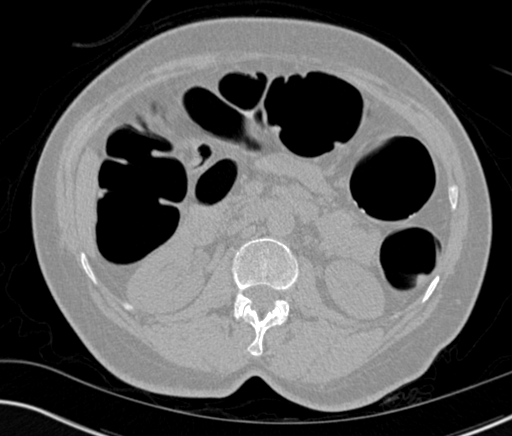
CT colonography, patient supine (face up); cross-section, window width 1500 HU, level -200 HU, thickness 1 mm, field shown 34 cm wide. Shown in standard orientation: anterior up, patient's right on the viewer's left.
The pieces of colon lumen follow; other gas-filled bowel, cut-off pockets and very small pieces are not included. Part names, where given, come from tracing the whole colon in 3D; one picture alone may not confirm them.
Positions are pixels; a box gives two corners and an outline is an SVG path.
The slice lies about 10 cm above the top of the iliac crests. The open lumen of the colon shows in 4 places.
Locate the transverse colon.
On the patient's left, x1=264 y1=72 x2=362 y2=156, 4.7 cm wide, no fluid; on the patient's left, x1=350 y1=137 x2=434 y2=220, 4.6 cm wide, no fluid.
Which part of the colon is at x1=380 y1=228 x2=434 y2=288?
Descending colon, 3.0 cm wide, no fluid.
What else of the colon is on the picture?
Right colic (hepatic) flexure running into the ascending colon, on the patient's right, x1=96 y1=129 x2=186 y2=263, 4.5 cm wide, filled with gas.